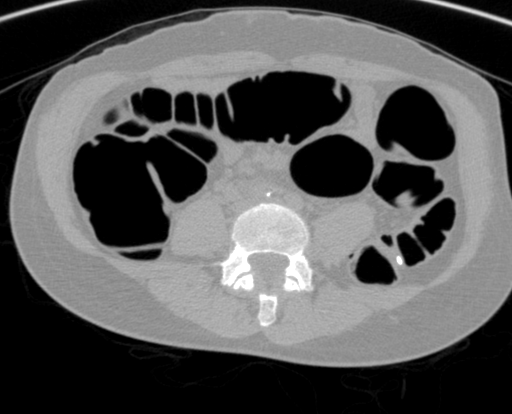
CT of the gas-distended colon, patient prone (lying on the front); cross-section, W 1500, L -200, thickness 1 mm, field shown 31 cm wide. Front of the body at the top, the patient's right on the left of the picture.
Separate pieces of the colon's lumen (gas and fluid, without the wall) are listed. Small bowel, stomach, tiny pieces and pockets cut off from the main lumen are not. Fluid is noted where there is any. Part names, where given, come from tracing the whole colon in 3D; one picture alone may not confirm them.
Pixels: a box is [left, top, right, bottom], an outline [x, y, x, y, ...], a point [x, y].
The slice lies about 1 cm above the iliac crests. Colon lumen: 14 pieces.
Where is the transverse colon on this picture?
On the patient's right, [132, 89, 170, 121], 1.8 cm wide; on the patient's right, [175, 93, 194, 122], 1.1 cm wide; on the patient's right, [198, 95, 212, 126], 0.8 cm wide; near the midline, [216, 72, 349, 143], 3.7 cm wide; on the patient's left, [377, 86, 453, 159], 3.4 cm wide.
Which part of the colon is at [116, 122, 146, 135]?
Cecum, 0.7 cm wide.
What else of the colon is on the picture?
Ascending colon near the cecum, on the patient's right, [74, 135, 205, 245], 4.4 cm wide.
Ascending colon, on the patient's right, [124, 250, 159, 258], 0.5 cm wide.
Cecum near the ascending colon, on the patient's right, outline [173, 130, 198, 136, 207, 141, 212, 142, 215, 147, 214, 154, 206, 161, 187, 146, 171, 137, 168, 134], 1.1 cm wide.
Sigmoid colon, on the patient's left, [291, 135, 372, 196], 3.6 cm wide.
Descending colon, on the patient's left, [356, 247, 394, 283], 1.8 cm wide.
Sigmoid-descending junction, on the patient's left, outline [386, 162, 430, 168, 433, 171, 433, 180, 441, 182, 440, 191, 426, 202, 416, 204, 418, 196, 407, 188, 397, 194, 391, 203, 373, 187, 373, 183, 380, 177], 1.8 cm wide.
Descending colon, on the patient's left, outline [403, 233, 408, 235, 415, 241, 423, 254, 422, 259, 412, 264, 408, 264, 406, 262, 399, 245, 398, 236], 1.1 cm wide.
Descending colon, on the patient's left, outline [444, 199, 449, 199, 453, 203, 454, 214, 452, 222, 448, 229, 442, 228, 440, 230, 444, 238, 440, 245, 430, 252, 419, 240, 414, 230, 417, 226, 423, 226, 425, 224, 422, 218], 1.4 cm wide.